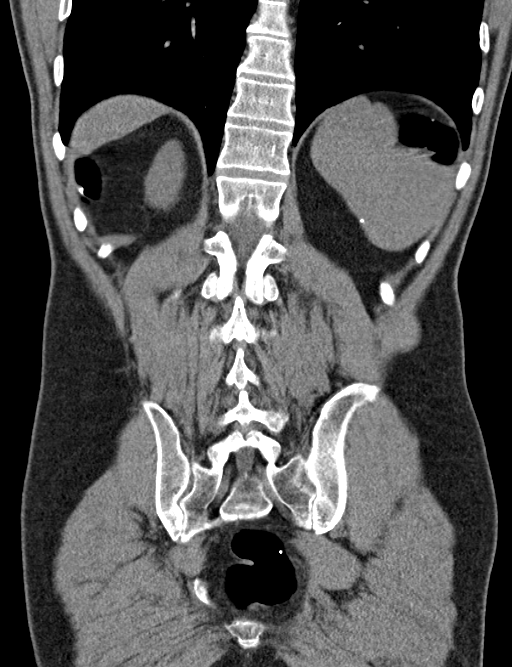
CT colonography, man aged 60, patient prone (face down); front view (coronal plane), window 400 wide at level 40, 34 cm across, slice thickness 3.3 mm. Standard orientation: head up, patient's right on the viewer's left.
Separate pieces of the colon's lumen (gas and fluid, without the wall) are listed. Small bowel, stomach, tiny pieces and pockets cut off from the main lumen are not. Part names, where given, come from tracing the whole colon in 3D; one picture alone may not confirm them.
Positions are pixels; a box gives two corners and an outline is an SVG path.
3 separate pieces of colon lumen.
| Part | Side | Place | Width | Content |
| --- | --- | --- | --- | --- |
| hepatic flexure | on the patient's right | x1=78 y1=163 x2=95 y2=195 | 1.1 cm | no fluid |
| rectum | near the midline | x1=231 y1=535 x2=293 y2=602 | 2.8 cm | filled with gas |
| descending colon | on the patient's left | outline M411 121H423L451 135L453 142L451 146L453 148L451 159L449 161L439 159L437 157L439 151L427 144H418L417 142L415 144H410L404 140L403 136Z | 1.4 cm | no fluid |